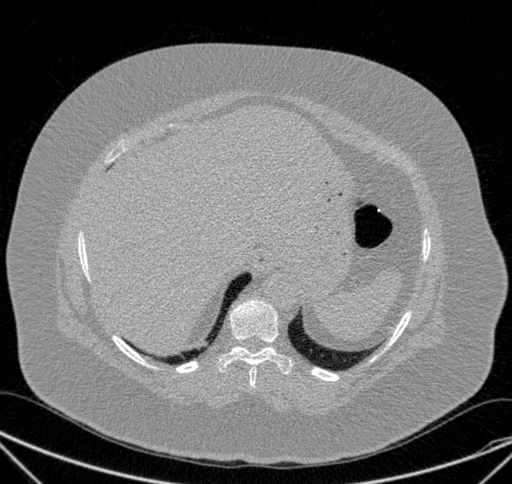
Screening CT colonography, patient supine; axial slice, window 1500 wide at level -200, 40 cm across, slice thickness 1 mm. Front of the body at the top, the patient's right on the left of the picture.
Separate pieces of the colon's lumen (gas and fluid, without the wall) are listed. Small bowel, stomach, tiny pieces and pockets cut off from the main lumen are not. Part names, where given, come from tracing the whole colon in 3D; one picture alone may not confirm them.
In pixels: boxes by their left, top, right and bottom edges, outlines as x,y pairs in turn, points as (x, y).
The slice lies about 19 cm above the iliac crests. Colon lumen: one piece.
Colon, on the patient's left, at (l=355, t=205, r=391, b=246): 2.4 cm wide, gas-filled, no fluid.